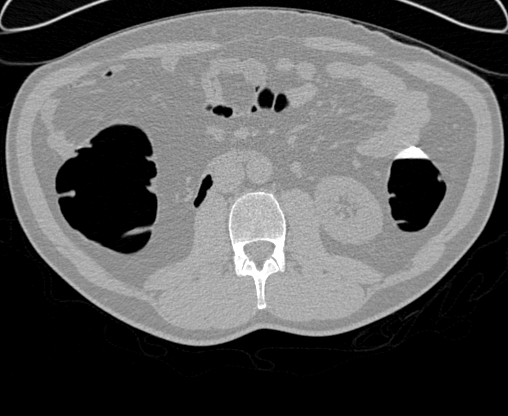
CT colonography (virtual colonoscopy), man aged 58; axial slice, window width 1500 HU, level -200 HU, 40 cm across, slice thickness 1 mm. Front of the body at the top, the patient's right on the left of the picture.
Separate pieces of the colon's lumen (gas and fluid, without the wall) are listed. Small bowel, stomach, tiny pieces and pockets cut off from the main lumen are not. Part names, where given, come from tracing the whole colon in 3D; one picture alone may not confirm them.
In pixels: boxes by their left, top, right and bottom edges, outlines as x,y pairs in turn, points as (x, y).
Patient prone: fluid settles along the front wall.
Level: about 5 cm above the iliac crests. Colon lumen: 4 pieces.
| Part | Side | Place | Width | Content |
| --- | --- | --- | --- | --- |
| stretch from the ascending colon to the cecum | on the patient's right | (l=56, t=125, r=156, b=252) | 5.6 cm | no fluid |
| transverse colon | near the midline | (l=259, t=89, r=272, b=107) | 1.1 cm | filled with gas |
| transverse colon | near the midline | (l=275, t=94, r=286, b=111) | 0.8 cm | gas-filled, no fluid |
| descending colon | on the patient's left | (l=388, t=147, r=445, b=230) | 3.6 cm | about 10% fluid, tagged bright, near 600 HU, up to 11 mm deep, fluid at (l=393, t=147, r=428, b=160) |
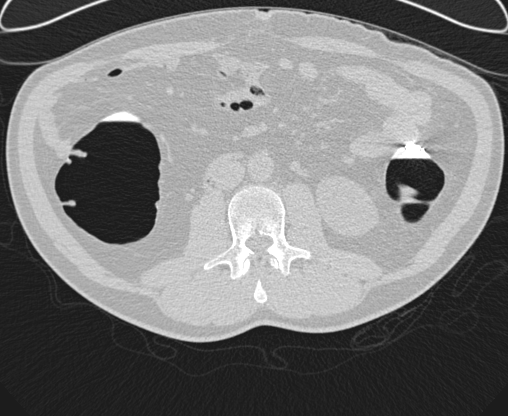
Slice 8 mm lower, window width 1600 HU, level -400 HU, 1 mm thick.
3 separate pieces of colon lumen.
| Part | Side | Place | Width | Content |
| --- | --- | --- | --- | --- |
| stretch from the ascending colon to the cecum | on the patient's right | (l=55, t=112, r=159, b=243) | 6.5 cm | under 5% fluid, tagged (510 HU), up to 9 mm deep, fluid at (l=103, t=112, r=138, b=123) |
| descending colon | on the patient's left | (l=386, t=142, r=443, b=200) | 3.1 cm | about 20% fluid, contrast-tagged, about 950 HU, up to 15 mm deep, fluid at (l=392, t=142, r=430, b=160) |
| descending colon | on the patient's left | (l=402, t=204, r=427, b=220) | 1.3 cm | gas-filled, no fluid |
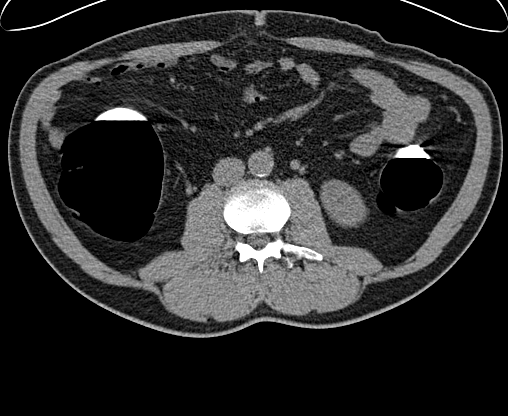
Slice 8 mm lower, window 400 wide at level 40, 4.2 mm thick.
Colon lumen: 2 pieces.
| Part | Side | Place | Width | Content |
| --- | --- | --- | --- | --- |
| cecum near the ascending colon | on the patient's right | (l=60, t=108, r=162, b=238) | 6.0 cm | 5% of it is fluid, tagged bright, near 540 HU, up to 12 mm deep, fluid at (l=96, t=108, r=145, b=122) |
| descending colon | on the patient's left | (l=381, t=145, r=441, b=208) | 4.0 cm | 15% of it is fluid, tagged bright, near 680 HU, up to 13 mm deep, fluid at (l=393, t=145, r=429, b=160) |